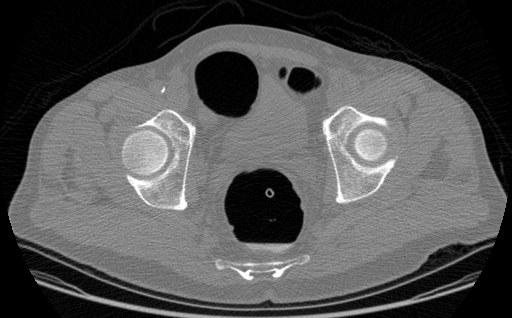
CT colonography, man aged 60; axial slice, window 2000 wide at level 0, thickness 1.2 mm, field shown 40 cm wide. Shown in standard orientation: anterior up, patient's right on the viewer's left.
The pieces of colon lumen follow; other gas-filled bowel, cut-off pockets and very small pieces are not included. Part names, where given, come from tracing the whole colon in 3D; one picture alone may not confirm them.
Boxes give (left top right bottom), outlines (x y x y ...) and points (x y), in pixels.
The fluid lies against the posterior wall of the bowel, so the patient is supine (lying on the back).
Level: about 13 cm below the top of the iliac crests. The open lumen of the colon shows in 3 places.
1. Cecum, on the patient's right: (196 52 257 116); 4.7 cm wide; filled with gas.
2. Rectum, near the midline: (225 169 302 250); 5.4 cm wide; 10% of it is fluid, tagged bright, near 270 HU, up to 8 mm deep, fluid at (241 241 292 250).
3. Sigmoid colon, near the midline: (288 68 318 91); 1.7 cm wide; no fluid.